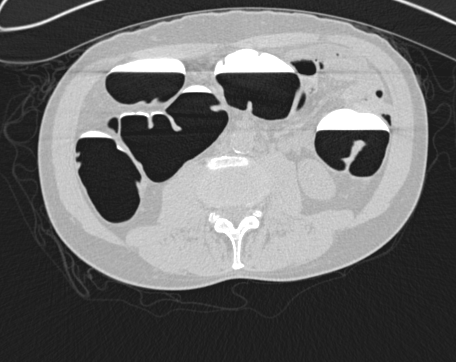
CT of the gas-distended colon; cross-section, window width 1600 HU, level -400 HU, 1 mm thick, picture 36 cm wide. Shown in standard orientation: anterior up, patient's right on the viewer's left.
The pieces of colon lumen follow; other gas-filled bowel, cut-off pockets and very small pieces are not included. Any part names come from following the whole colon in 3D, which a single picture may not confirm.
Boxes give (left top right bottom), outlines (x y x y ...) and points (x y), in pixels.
Patient prone (face down): fluid settles along the anterior wall.
The slice lies about 4 cm above the top of the iliac crests. The open lumen of the colon shows in 6 places.
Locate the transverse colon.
On the patient's right, (106 58 184 103), 3.1 cm wide, 30% of it is fluid, tagged (820 HU), up to 13 mm deep, fluid at (111 58 184 74); on the patient's right, (108 118 117 131), 0.7 cm wide, no fluid; on the patient's right, outline (193 86 210 91 218 103 210 104 209 109 224 111 227 121 208 146 184 161 166 179 154 181 122 138 123 114 159 112 178 132 182 128 166 109), 3.7 cm wide, fluid fills about 5%, tagged bright, near 910 HU, up to 6 mm deep, fluid at (184 86 210 93) and (138 112 157 117); near the midline, (215 49 299 119), 4.0 cm wide, fluid fills about 35%, tagged bright, near 930 HU, up to 21 mm deep, fluid at (215 49 293 75).
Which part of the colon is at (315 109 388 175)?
Descending colon, 3.0 cm wide, about 35% fluid, contrast-tagged, about 1040 HU, up to 19 mm deep, fluid at (317 109 387 132).
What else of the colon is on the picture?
Ascending colon, on the patient's right, (76 132 140 221), 4.1 cm wide, under 5% fluid, contrast-tagged, about 830 HU, up to 5 mm deep, fluid at (81 132 108 138).